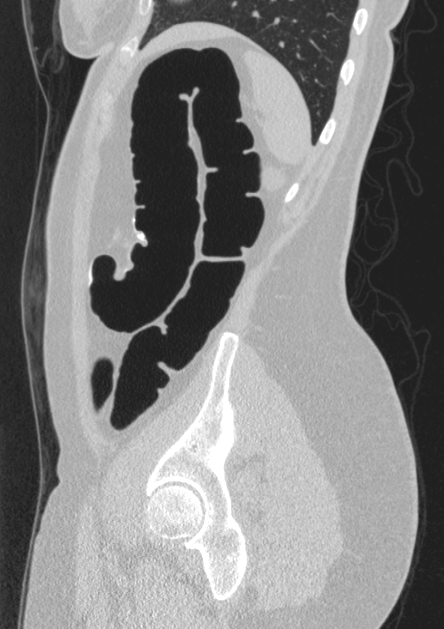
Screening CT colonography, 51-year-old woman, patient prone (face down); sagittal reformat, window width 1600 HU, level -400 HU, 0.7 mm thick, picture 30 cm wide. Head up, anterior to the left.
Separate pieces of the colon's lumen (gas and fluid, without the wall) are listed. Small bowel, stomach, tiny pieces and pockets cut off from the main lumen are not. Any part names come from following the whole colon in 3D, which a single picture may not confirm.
Pixels: a box is [left, top, right, bottom], an outline [x, y, x, y, ...], a point [x, y].
The plane lies 8 cm left of the midline. The open lumen of the colon shows in 3 places.
1. Stretch from the descending colon to the transverse colon: outline [209, 48, 227, 56, 237, 79, 240, 116, 234, 121, 252, 138, 241, 152, 258, 157, 258, 188, 244, 195, 259, 199, 262, 222, 240, 254, 203, 253, 207, 174, 219, 169, 207, 166, 194, 126, 199, 87, 190, 95, 179, 92, 186, 103, 186, 145, 196, 163, 193, 258, 161, 313, 132, 331, 115, 330, 94, 311, 91, 286, 99, 256, 112, 259, 111, 276, 121, 282, 135, 266, 136, 244, 149, 243, 136, 227, 137, 210, 146, 206, 136, 201, 141, 180, 134, 176, 131, 148, 139, 80, 163, 55]; 3.9 cm wide; gas-filled; some tagged residue lies along the wall.
2. Sigmoid colon: [92, 361, 112, 406]; 1.3 cm wide; filled with gas.
3. Descending colon near the sigmoid colon: outline [203, 261, 242, 262, 243, 270, 228, 298, 226, 311, 181, 368, 156, 362, 167, 381, 155, 388, 157, 396, 150, 405, 117, 428, 111, 417, 120, 370, 132, 339, 152, 326, 158, 327, 163, 335, 167, 333, 166, 316, 187, 294, 193, 272]; 2.9 cm wide; no fluid.